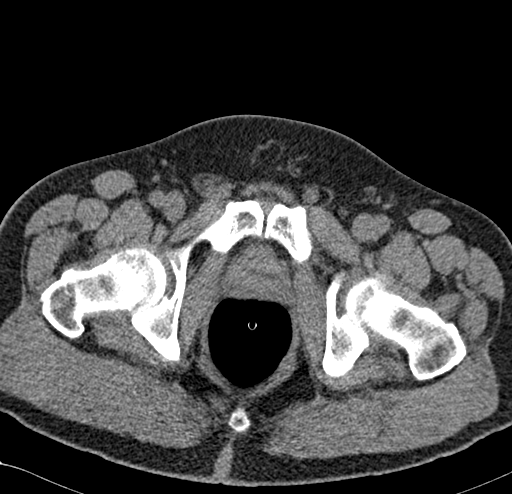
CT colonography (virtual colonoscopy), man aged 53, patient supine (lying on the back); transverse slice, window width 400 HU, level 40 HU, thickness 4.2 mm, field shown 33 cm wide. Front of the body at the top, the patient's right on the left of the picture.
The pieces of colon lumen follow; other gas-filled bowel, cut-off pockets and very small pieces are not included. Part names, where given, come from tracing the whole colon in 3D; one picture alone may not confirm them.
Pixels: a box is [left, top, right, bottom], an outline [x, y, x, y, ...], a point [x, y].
Height: about 16 cm below the top of the iliac crests. The open lumen of the colon shows in one place.
| Part | Side | Place | Width | Content |
| --- | --- | --- | --- | --- |
| rectum | near the midline | [211, 302, 289, 383] | 4.6 cm | gas-filled, no fluid |